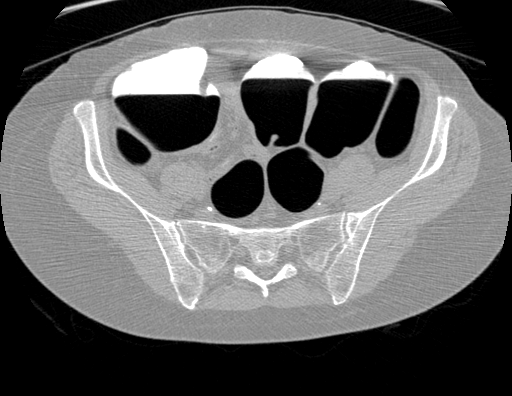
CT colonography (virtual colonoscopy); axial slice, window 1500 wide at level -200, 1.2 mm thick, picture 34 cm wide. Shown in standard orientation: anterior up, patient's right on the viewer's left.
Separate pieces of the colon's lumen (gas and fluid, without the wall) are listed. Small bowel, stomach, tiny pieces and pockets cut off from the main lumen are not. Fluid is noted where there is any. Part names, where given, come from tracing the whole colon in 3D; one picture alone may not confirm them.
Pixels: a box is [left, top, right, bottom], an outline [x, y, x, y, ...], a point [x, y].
The fluid lies against the anterior wall of the bowel, so the patient is prone.
Level: about 5 cm below the iliac crests. The open lumen of the colon shows in 7 places.
Cecum, on the patient's right, at [113, 58, 219, 150]: 5.2 cm wide, fluid fills about 45%, tagged bright, near 820 HU, up to 28 mm deep, fluid at [113, 58, 219, 98]. Upper cecum or lowest ascending colon, on the patient's right, at outline [118, 130, 125, 131, 146, 148, 149, 153, 149, 156, 145, 161, 132, 162, 126, 157, 119, 146, 117, 138]: 1.4 cm wide. Sigmoid colon, near the midline, at [212, 160, 263, 217]: 3.0 cm wide. Transverse colon, near the midline, at [241, 53, 314, 145]: 4.4 cm wide, about 30% fluid, tagged bright, near 1450 HU, up to 20 mm deep, fluid at [243, 53, 314, 81]. Sigmoid colon, near the midline, at [267, 148, 322, 211]: 3.5 cm wide. Transverse colon, on the patient's left, at outline [360, 60, 392, 74, 393, 81, 369, 134, 360, 143, 345, 145, 335, 155, 324, 156, 306, 142, 319, 101, 321, 80]: 4.2 cm wide, fluid fills about 20%, tagged (680 HU), up to 16 mm deep, fluid at [321, 60, 393, 83]. Junction of the sigmoid and descending colon, on the patient's left, at outline [403, 79, 412, 81, 418, 91, 412, 129, 407, 143, 398, 153, 384, 156, 378, 151, 376, 138, 399, 83]: 2.1 cm wide.